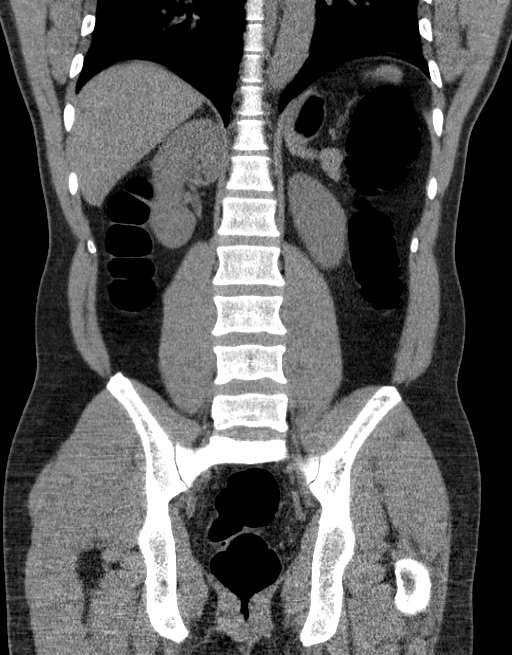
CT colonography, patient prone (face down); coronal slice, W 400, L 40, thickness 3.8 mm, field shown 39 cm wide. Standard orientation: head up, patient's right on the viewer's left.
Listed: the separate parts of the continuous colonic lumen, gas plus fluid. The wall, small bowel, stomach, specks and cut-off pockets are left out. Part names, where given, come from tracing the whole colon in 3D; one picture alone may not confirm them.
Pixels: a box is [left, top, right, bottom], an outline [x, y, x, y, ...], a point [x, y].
9 separate pieces of colon lumen.
Ascending colon near the hepatic flexure, on the patient's right, at [108, 225, 149, 254]: 2.1 cm wide, filled with gas. Hepatic flexure running into the ascending colon, on the patient's right, at [109, 194, 146, 222]: 2.0 cm wide, filled with gas. Upper cecum or lowest ascending colon, on the patient's right, at [110, 259, 152, 276]: 1.3 cm wide, filled with gas. Upper cecum or lowest ascending colon, on the patient's right, at [112, 281, 152, 308]: 1.9 cm wide, no fluid. Hepatic flexure, on the patient's right, at [131, 183, 145, 193]: 0.5 cm wide, gas only. Rectosigmoid region, near the midline, at outline [255, 470, 267, 472, 274, 480, 277, 502, 272, 515, 263, 524, 238, 524, 239, 529, 224, 537, 221, 535, 220, 539, 214, 539, 211, 531, 215, 523, 224, 522, 217, 506, 219, 496, 225, 491, 233, 497, 237, 490, 229, 483, 232, 477]: 3.1 cm wide, gas only. Rectum, near the midline, at outline [243, 536, 253, 536, 260, 541, 267, 552, 273, 553, 279, 565, 274, 580, 250, 592, 245, 601, 245, 610, 242, 597, 234, 588, 225, 584, 212, 569, 212, 560, 217, 554, 226, 553, 231, 545]: 3.7 cm wide, filled with gas. Descending colon near the left colic (splenic) flexure, on the patient's left, at [347, 88, 419, 187]: 4.6 cm wide, gas-filled, no fluid. Descending colon, on the patient's left, at [350, 213, 400, 307]: 3.2 cm wide, gas only.